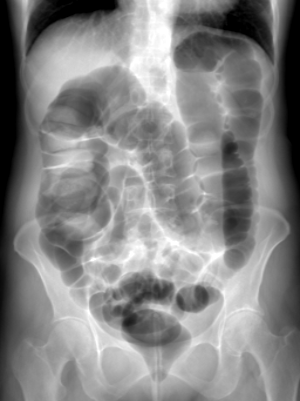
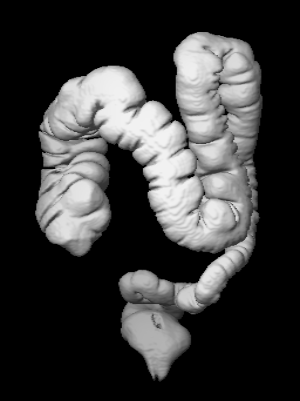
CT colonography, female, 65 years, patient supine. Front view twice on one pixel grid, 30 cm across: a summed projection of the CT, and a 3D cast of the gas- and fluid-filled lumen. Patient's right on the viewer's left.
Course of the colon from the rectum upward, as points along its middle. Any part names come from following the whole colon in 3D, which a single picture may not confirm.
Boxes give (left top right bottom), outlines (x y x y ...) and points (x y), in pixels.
Rectum: (163 371) -> (172 340) -> (144 324) -> (151 311).
Upper rectum or lowest sigmoid colon: (151 311) -> (163 293) -> (132 287).
Sigmoid colon: (132 287) -> (156 289) -> (193 290) -> (187 301) -> (205 296) -> (218 272) -> (231 261).
Junction of the sigmoid and descending colon: (231 261) -> (239 246) -> (240 214) -> (240 194).
Descending colon: (240 194) -> (238 157) -> (242 127) -> (241 96) -> (238 66).
Left colic (splenic) flexure: (238 66) -> (210 48) -> (190 52).
Transverse colon: (190 52) -> (194 83) -> (203 115) -> (216 145) -> (226 180) -> (230 217) -> (206 234) -> (176 215) -> (168 177) -> (158 140) -> (124 123) -> (108 91) -> (82 111).
Hepatic flexure: (82 111) -> (71 120) -> (64 132).
Ascending colon: (64 132) -> (69 165) -> (74 184).
Cecum-ascending junction: (74 184) -> (75 192).
Cecum: (75 192) -> (75 216).
The colon measures 141 cm along its middle. Gas 1,650 mL, fluid 200 mL. Most fluid lies in the ascending colon (70 mL). Widest in the transverse colon, 4.3 cm. The splenic flexure is 15 cm and the hepatic flexure 8 cm above the top of the iliac crests. The transverse colon reaches down to 3 cm below the top of the iliac crests.